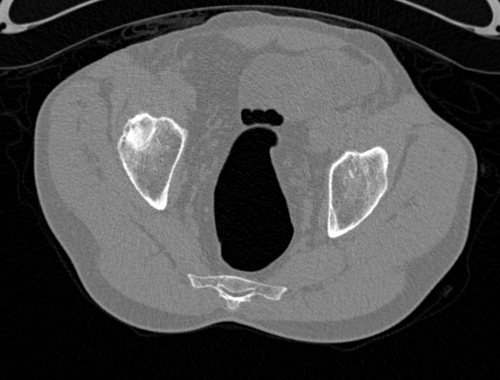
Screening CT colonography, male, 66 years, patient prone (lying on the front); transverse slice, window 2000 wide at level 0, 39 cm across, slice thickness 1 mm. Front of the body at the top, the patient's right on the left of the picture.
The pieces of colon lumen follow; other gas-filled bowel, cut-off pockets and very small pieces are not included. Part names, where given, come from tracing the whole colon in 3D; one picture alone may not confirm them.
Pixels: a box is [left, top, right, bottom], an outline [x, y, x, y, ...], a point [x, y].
The slice lies about 12 cm below the iliac crests. One piece of colon lumen.
1. Loop of colon, near the midline: [214, 128, 292, 270]; 5.7 cm wide; filled with gas.